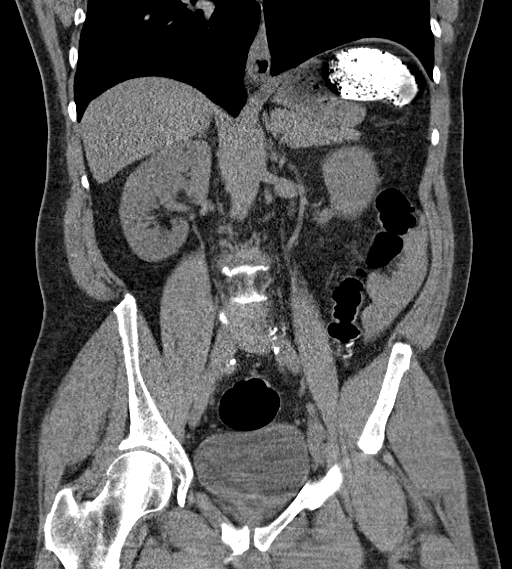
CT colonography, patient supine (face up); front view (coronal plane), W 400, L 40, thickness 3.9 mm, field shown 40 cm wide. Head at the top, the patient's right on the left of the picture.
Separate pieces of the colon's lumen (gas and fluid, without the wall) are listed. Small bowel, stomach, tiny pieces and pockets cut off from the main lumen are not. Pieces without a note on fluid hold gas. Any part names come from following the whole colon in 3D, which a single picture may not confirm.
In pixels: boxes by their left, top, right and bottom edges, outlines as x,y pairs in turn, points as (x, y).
5 separate pieces of colon lumen.
Colonic loop, near the midline, at (l=220, t=380, r=278, b=428): 3.5 cm wide. Colonic loop, on the patient's left, at (l=328, t=48, r=417, b=105): 4.0 cm wide, filled with fluid, contrast-tagged, about 730 HU. Colonic loop, on the patient's left, at outline (349,279,354,279,360,283,360,286,356,289,359,295,358,302,354,307,352,317,348,321,348,324,354,327,357,334,353,337,340,338,331,335,329,327,332,324,340,325,342,323,340,317,335,315,338,305,335,296): 1.7 cm wide. Colonic loop, on the patient's left, at (l=372, t=233, r=401, b=261): 1.6 cm wide. Colonic loop, on the patient's left, at outline (393,190,402,196,408,206,407,213,414,220,413,224,408,225,405,228,405,231,402,232,387,228,385,226,387,225,381,218,383,210,377,207,379,196,386,191): 2.0 cm wide.